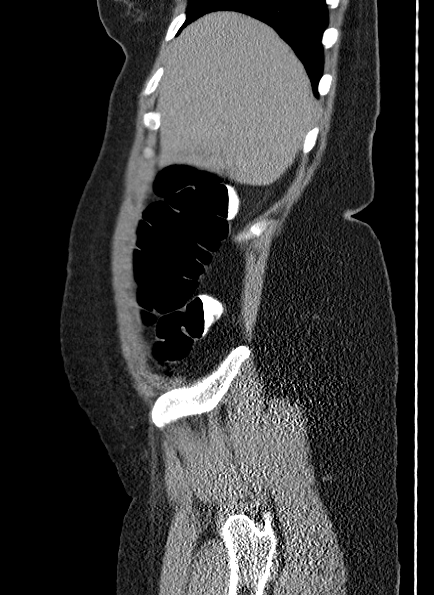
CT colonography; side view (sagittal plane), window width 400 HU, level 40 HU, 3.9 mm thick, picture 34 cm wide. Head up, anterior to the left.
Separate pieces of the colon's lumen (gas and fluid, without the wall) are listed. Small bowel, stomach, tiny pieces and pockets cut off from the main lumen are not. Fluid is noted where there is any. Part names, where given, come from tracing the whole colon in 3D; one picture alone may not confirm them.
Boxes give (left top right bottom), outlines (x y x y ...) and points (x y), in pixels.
The fluid lies against the posterior wall of the bowel, so the patient is supine.
The plane lies 11 cm right of the midline. Colon lumen: one piece.
1. Stretch from the right colic (hepatic) flexure to the cecum: outline (173 167 188 168 215 179 214 185 229 186 237 207 233 216 212 214 226 222 226 234 219 238 208 233 217 241 212 250 193 241 208 258 204 262 196 255 191 256 201 265 200 272 196 277 177 275 182 281 195 283 190 294 181 305 160 311 147 301 147 306 141 302 136 259 137 251 144 251 139 246 142 223 154 227 144 217 145 212 164 203 180 214 182 211 166 199 186 189 197 189 194 182 189 182 168 194 160 194 158 179); 3.9 cm wide; a little fluid, tagged (750 HU), up to 10 mm deep, fluid at (225 185 237 216).